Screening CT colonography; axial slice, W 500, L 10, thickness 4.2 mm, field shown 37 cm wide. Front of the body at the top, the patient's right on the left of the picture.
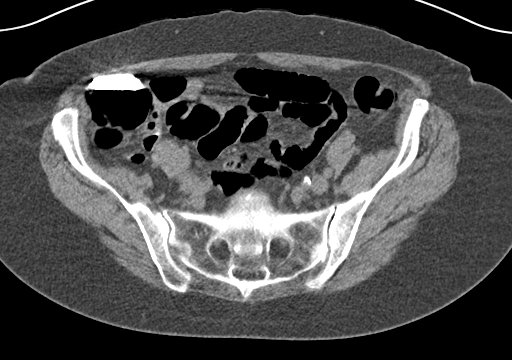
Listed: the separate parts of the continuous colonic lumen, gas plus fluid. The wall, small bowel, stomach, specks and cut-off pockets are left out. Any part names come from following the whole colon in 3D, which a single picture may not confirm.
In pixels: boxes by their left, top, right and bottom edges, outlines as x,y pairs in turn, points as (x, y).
Patient prone: fluid settles along the front wall.
Level: about 6 cm below the top of the iliac crests. The open lumen of the colon shows in 3 places.
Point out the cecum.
On the patient's right, (l=88, t=74, r=150, b=127), 3.1 cm wide, fluid fills about 30%, contrast-tagged, about 2230 HU, up to 14 mm deep, fluid at (l=93, t=74, r=142, b=92); on the patient's right, (l=97, t=131, r=119, b=146), 1.0 cm wide, gas only.
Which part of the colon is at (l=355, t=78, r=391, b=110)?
Sigmoid colon, 1.3 cm wide, filled with gas.